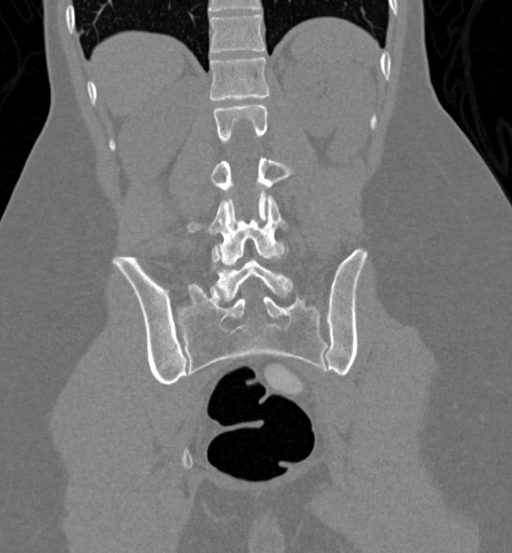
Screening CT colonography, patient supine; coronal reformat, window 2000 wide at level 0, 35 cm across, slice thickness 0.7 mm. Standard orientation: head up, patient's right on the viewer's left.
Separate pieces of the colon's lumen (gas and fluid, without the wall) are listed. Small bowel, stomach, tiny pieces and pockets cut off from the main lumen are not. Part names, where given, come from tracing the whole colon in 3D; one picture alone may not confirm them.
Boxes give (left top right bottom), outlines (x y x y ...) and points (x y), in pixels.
2 separate pieces of colon lumen.
1. Rectum near the sigmoid colon, across the midline: outline (244 367 254 374 244 380 245 385 258 383 264 389 257 401 259 405 272 395 293 402 308 418 313 435 307 456 294 462 278 460 277 465 285 471 267 480 235 477 208 459 208 448 221 433 259 429 264 425 263 419 223 425 208 413 219 381); 3.5 cm wide; gas only.
2. Sigmoid colon, near the midline: (265 365 304 392); 1.6 cm wide; fluid-filled, almost no gas, tagged (260 HU).